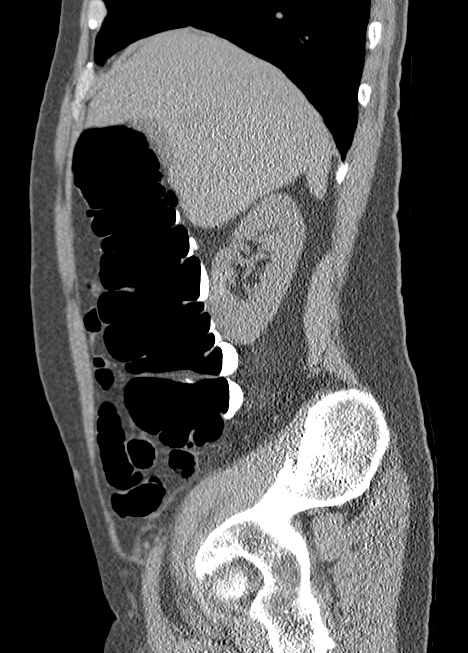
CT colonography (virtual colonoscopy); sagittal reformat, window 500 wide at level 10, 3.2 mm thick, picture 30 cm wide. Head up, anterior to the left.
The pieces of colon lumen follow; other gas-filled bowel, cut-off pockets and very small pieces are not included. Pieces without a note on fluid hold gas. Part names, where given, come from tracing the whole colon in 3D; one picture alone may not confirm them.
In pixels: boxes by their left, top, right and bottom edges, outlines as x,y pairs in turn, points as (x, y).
Position: supine (face up), as the fluid layers on the posterior side.
The plane lies 7 cm right of the midline. 2 separate pieces of colon lumen.
1. Stretch from the hepatic flexure to the cecum: outline (114,127,143,137,142,148,157,162,151,171,159,175,151,184,164,190,158,200,169,191,175,197,175,205,164,205,174,211,168,229,181,226,195,242,178,265,195,257,207,280,204,299,179,304,202,303,196,314,206,313,233,348,237,361,227,374,190,367,135,371,131,363,145,360,147,352,121,360,109,350,105,335,115,323,102,319,100,298,108,292,135,293,137,286,104,285,102,257,118,252,102,245,115,233,94,230,97,215,89,212,107,206,93,206,86,198,76,183,84,160,74,166,74,159,85,132); 4.3 cm wide; 5% of it is fluid, tagged (1200 HU), fluid at (l=187, t=238, r=195, b=254), (l=197, t=265, r=207, b=299) and (l=208, t=318, r=237, b=374).
2. Cecum: (l=127, t=378, r=241, b=446); 3.1 cm wide; fluid fills about 10%, contrast-tagged, about 1370 HU, up to 11 mm deep, fluid at (l=225, t=381, r=241, b=416).